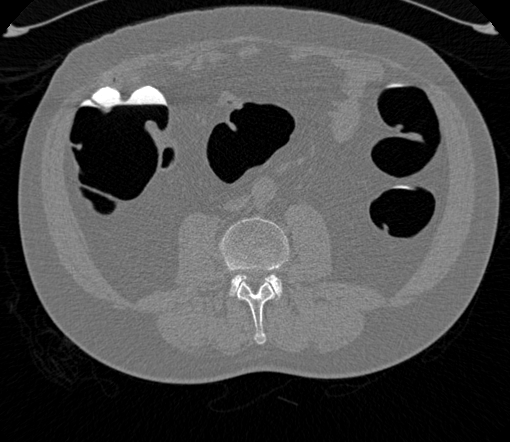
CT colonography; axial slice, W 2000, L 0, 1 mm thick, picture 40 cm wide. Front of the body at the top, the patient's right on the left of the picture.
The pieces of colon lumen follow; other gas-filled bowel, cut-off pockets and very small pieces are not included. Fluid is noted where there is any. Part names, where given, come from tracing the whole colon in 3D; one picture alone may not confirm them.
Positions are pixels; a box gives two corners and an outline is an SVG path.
Position: prone, as the fluid layers on the front side.
Level: about 3 cm above the top of the iliac crests. The open lumen of the colon shows in 5 places.
Cecum near the ascending colon, on the patient's right, at x1=70 y1=86 x2=167 y2=199: 5.8 cm wide, 15% of it is fluid, tagged (1050 HU), up to 20 mm deep, fluid at x1=81 y1=86 x2=165 y2=110. Ascending colon near the cecum, on the patient's right, at outline M81 188L86 189L113 202V209L111 211H108L107 213L100 212L95 208L94 203L84 195Z: 1.2 cm wide. Sigmoid colon, near the midline, at outline M246 103L279 107L292 117L294 126L287 141L262 163L248 167L232 182H227L210 165L208 143L218 124L224 123L233 132L238 129L230 116Z: 3.8 cm wide. Descending colon, on the patient's left, at x1=370 y1=188 x2=434 y2=236: 3.5 cm wide, gas-filled; some tagged residue lies along the wall. Sigmoid colon near the descending colon, on the patient's left, at x1=371 y1=83 x2=439 y2=176: 3.0 cm wide, a little fluid, tagged (500 HU), up to 5 mm deep, fluid at x1=388 y1=83 x2=404 y2=88.